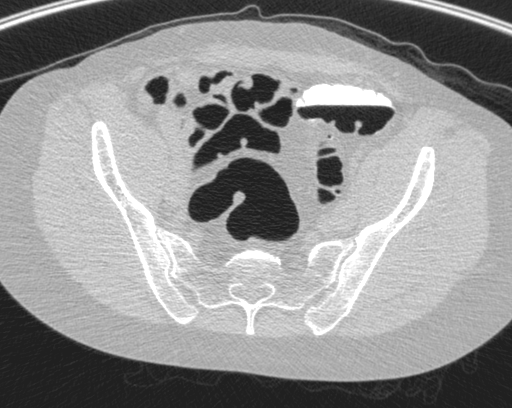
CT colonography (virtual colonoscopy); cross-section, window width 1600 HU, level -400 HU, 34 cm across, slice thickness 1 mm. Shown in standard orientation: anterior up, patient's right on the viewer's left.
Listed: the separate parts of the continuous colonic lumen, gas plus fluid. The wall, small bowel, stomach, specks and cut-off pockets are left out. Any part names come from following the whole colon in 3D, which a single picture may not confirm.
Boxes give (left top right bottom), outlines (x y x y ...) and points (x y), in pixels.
Patient prone (lying on the front): fluid settles along the front wall.
Height: about 7 cm below the iliac crests. The open lumen of the colon shows in 3 places.
1. Sigmoid colon, near the midline: outline (244 158 269 166 286 187 298 219 295 231 283 239 257 234 240 239 229 231 230 214 247 196 240 189 233 192 231 204 217 216 201 221 191 216 189 205 194 193 212 183 232 162); 3.3 cm wide; gas-filled, no fluid.
2. Sigmoid colon, on the patient's left: (298 85 392 134); 2.4 cm wide; 55% of it is fluid, tagged bright, near 1000 HU, up to 16 mm deep, fluid at (298 85 391 109).
3. Sigmoid colon, on the patient's left: (318 157 341 185); 1.3 cm wide; no fluid.